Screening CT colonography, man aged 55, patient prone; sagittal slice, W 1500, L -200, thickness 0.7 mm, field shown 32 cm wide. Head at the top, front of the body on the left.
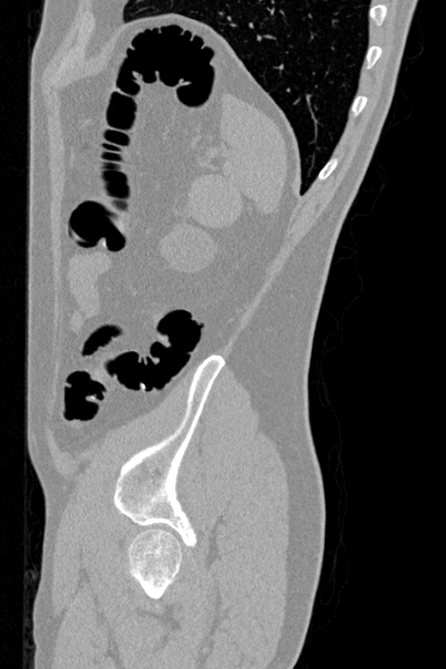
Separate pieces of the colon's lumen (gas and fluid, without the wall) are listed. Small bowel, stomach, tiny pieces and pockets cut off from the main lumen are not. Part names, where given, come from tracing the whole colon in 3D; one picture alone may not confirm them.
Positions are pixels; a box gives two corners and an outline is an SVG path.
The plane lies 10 cm left of the midline. Colon lumen: 8 pieces.
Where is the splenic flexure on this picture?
Outline M169 25H177L180 35L188 31L190 41L195 37L201 39V50L212 51L208 62L213 72L210 91L197 105L184 103L177 92L180 86L189 85L191 81L179 78L173 85L166 84L156 69L155 80L151 82H146L140 72L131 71L134 78L131 80L139 88L133 94L118 87L127 50H135L132 42L137 35L153 29L159 34L162 27Z, 3.1 cm wide, gas-filled, no fluid.
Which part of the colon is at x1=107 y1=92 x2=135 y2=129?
Transverse colon near the splenic flexure, 1.9 cm wide, filled with gas.
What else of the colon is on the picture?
Sigmoid colon near the descending colon, x1=65 y1=372 x2=104 y2=419, 1.6 cm wide, gas-filled, no fluid.
Transverse colon, outline M85 202H93L103 207L109 214L106 216L110 223L123 237V246L116 250L108 248L105 236H101L92 246H83L78 243H86L87 241L72 228L70 218L74 210Z, 2.5 cm wide, gas-filled, no fluid.
Transverse colon, x1=103 y1=153 x2=120 y2=160, 0.5 cm wide, gas-filled, no fluid.
Transverse colon, outline M107 164H113L114 167L112 170L119 172L125 176V184L127 186V194L125 196L119 197L112 195L109 192L107 188L109 182L105 180L104 173L106 171H111L112 169L106 167L108 165Z, 1.3 cm wide, gas-filled, no fluid.
Transverse colon near the splenic flexure, x1=105 y1=131 x2=128 y2=144, 0.8 cm wide, gas-filled, no fluid.
Descending colon near the sigmoid colon, outline M177 310L188 312L189 318L201 326L199 338L194 347L186 352L189 357L184 365L161 388L153 386L146 390L142 381L138 383V389L129 388L118 379L115 372L110 373L108 363L127 352H135L137 362L142 360L145 366L147 357L157 364L160 358L152 355V344L158 342L165 348L172 345L168 334L158 329L159 322L168 313Z, 2.2 cm wide, gas-filled, no fluid.